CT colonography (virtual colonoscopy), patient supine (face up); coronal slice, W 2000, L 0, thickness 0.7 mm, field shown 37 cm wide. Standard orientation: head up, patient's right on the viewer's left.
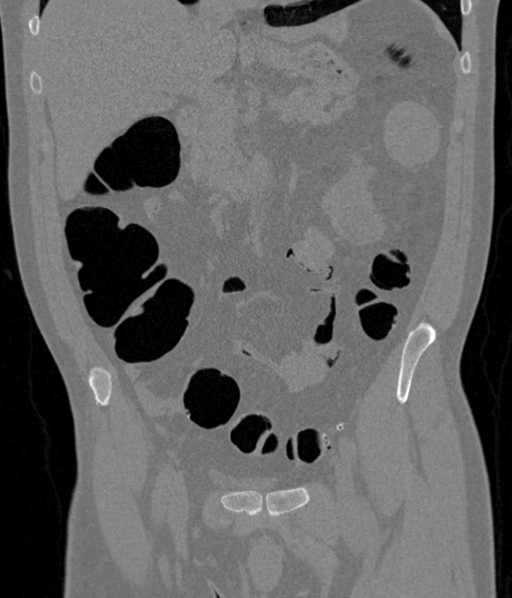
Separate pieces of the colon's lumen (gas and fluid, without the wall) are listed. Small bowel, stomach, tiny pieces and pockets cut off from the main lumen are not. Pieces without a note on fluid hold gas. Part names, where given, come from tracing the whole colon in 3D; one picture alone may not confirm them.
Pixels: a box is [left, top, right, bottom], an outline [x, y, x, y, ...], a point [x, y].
11 separate pieces of colon lumen.
| Part | Side | Place | Width |
| --- | --- | --- | --- |
| cecum near the ascending colon | on the patient's right | outline [94, 208, 110, 210, 121, 231, 134, 224, 154, 238, 157, 256, 140, 275, 142, 280, 157, 266, 165, 268, 161, 279, 135, 297, 116, 322, 106, 326, 94, 321, 87, 310, 84, 296, 93, 291, 82, 289, 78, 273, 83, 263, 72, 257, 65, 231, 67, 219, 76, 209] | 4.4 cm |
| right colic (hepatic) flexure | on the patient's right | [86, 174, 107, 193] | 1.1 cm |
| right colic (hepatic) flexure | on the patient's right | [95, 117, 179, 189] | 4.3 cm |
| cecum | on the patient's right | outline [167, 280, 186, 285, 192, 293, 192, 302, 184, 317, 187, 324, 179, 339, 170, 350, 155, 359, 130, 362, 120, 358, 115, 348, 117, 327, 127, 318, 142, 314, 143, 304] | 3.4 cm |
| sigmoid colon | on the patient's right | [184, 369, 239, 428] | 3.6 cm |
| sigmoid colon | near the midline | outline [249, 415, 260, 415, 265, 423, 267, 422, 270, 424, 270, 427, 267, 428, 267, 425, 265, 425, 265, 429, 259, 434, 254, 448, 246, 452, 241, 450, 232, 441, 231, 432] | 1.8 cm |
| sigmoid colon | near the midline | [262, 434, 276, 452] | 0.8 cm |
| sigmoid colon | on the patient's left | [298, 429, 319, 461] | 1.5 cm |
| junction of the sigmoid and descending colon | on the patient's left | [356, 290, 375, 304] | 0.9 cm |
| junction of the sigmoid and descending colon | on the patient's left | [359, 303, 396, 339] | 2.1 cm |
| junction of the sigmoid and descending colon | on the patient's left | [370, 251, 408, 289] | 2.0 cm |